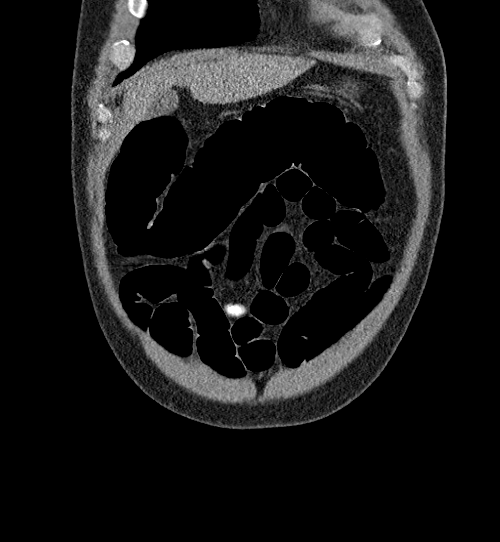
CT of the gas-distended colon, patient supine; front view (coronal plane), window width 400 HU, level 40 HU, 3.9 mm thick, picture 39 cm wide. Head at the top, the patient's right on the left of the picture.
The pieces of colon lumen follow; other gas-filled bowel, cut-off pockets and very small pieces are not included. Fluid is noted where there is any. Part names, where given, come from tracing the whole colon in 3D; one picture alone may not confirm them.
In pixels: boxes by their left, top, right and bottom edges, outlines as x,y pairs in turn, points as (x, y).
Colon lumen: one piece.
Transverse colon near the hepatic flexure, across the midline, at outline (285,97,328,105,341,114,344,126,358,128,363,150,375,160,377,203,367,209,343,203,302,161,292,160,260,180,203,246,174,255,119,250,106,197,112,166,138,125,171,120,184,137,180,167,169,172,153,199,144,226,150,231,174,184,195,167,222,126,242,123,246,114): 5.1 cm wide, gas-filled; some tagged residue lies along the wall.